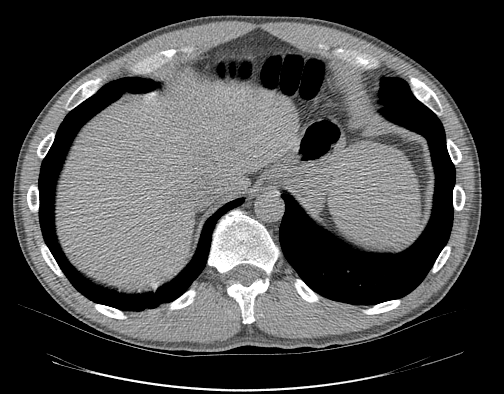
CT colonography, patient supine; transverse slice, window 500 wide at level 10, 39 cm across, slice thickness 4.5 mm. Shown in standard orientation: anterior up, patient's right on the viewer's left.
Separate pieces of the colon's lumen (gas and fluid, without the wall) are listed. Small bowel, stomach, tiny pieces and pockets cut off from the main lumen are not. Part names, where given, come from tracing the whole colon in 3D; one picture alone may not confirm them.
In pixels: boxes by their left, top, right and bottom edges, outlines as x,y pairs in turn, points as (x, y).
Level: about 15 cm above the top of the iliac crests. The open lumen of the colon shows in 3 places.
Colonic loop, near the midline, at (l=262, t=58, r=279, b=86): 1.2 cm wide, filled with gas. Colonic loop, on the patient's left, at (l=281, t=56, r=301, b=93): 1.4 cm wide, filled with gas. Colonic loop, on the patient's left, at (l=301, t=60, r=321, b=97): 1.4 cm wide, filled with gas.
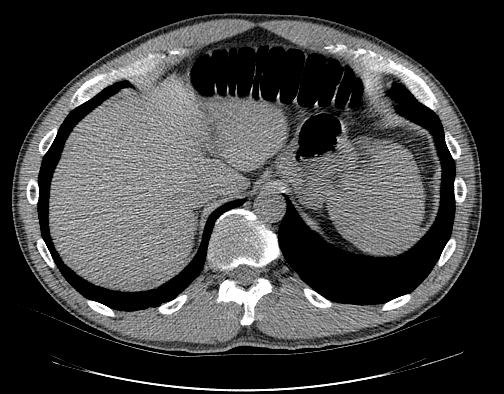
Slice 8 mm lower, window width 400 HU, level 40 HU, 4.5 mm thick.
The open lumen of the colon shows in 10 places.
Colonic loop, on the patient's right, at (l=193, t=61, r=212, b=87): 1.4 cm wide, gas-filled, no fluid. Colonic loop, near the midline, at (l=213, t=53, r=226, b=87): 1.0 cm wide, filled with gas. Colonic loop, near the midline, at (l=229, t=52, r=235, b=87): 0.5 cm wide, no fluid. Colonic loop, near the midline, at (l=238, t=51, r=253, b=89): 1.2 cm wide, filled with gas. Colonic loop, near the midline, at (l=258, t=50, r=266, b=72): 0.5 cm wide, gas only. Colonic loop, near the midline, at outline (273,49,279,49,283,52,275,94,263,92,261,86,265,75,269,54,270,51): 1.2 cm wide, no fluid. Colonic loop, on the patient's left, at (l=281, t=50, r=302, b=98): 1.2 cm wide, gas only. Colonic loop, on the patient's left, at outline (312,55,323,58,324,63,321,70,314,101,301,102,299,101,299,94,301,91,302,81,305,76,308,58): 1.4 cm wide, gas-filled, no fluid. Colonic loop, on the patient's left, at outline (329,65,333,65,336,68,338,67,338,71,336,80,334,82,332,95,323,100,322,98,320,99,320,94,327,72,326,71): 0.9 cm wide, gas only. Colonic loop, on the patient's left, at (l=337, t=77, r=352, b=100): 0.8 cm wide, no fluid.
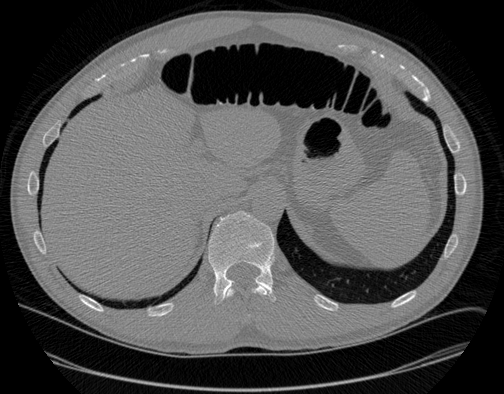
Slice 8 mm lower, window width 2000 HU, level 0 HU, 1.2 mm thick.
The open lumen of the colon shows in 5 places.
Colonic loop, on the patient's right, at (l=162, t=54, r=190, b=92): 2.0 cm wide, filled with gas. Colonic loop, across the midline, at (l=191, t=43, r=354, b=109): 4.3 cm wide, filled with gas. Colonic loop, on the patient's left, at outline (360,72,363,76,369,79,367,88,361,100,358,111,355,113,348,111,346,112,344,111,344,109,352,93,356,78,360,74): 1.1 cm wide, gas-filled, no fluid. Colonic loop, on the patient's left, at outline (377,100,380,103,381,108,379,113,382,117,386,114,389,115,389,120,387,124,384,126,378,126,377,123,367,126,363,123,362,117): 1.2 cm wide, gas only. Colonic loop, on the patient's left, at (l=363, t=89, r=375, b=109): 0.5 cm wide, no fluid.